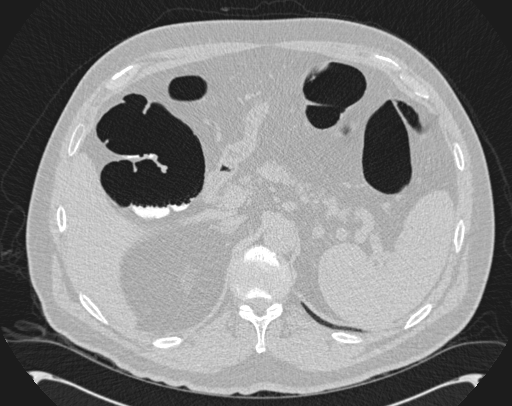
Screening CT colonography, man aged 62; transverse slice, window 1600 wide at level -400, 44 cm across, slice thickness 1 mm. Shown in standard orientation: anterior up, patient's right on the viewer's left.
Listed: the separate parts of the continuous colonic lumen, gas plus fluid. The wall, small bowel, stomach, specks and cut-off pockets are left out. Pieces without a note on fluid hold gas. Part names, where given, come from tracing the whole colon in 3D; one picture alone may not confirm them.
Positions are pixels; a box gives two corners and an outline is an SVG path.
Patient supine (lying on the back): fluid settles along the back wall.
Level: about 16 cm above the iliac crests. The open lumen of the colon shows in 5 places.
| Part | Side | Place | Width | Content |
| --- | --- | --- | --- | --- |
| hepatic flexure running into the ascending colon | on the patient's right | x1=97 y1=94 x2=204 y2=217 | 4.1 cm | 5% of it is fluid, tagged (400 HU), up to 14 mm deep, fluid at x1=127 y1=202 x2=187 y2=217 |
| transverse colon | on the patient's right | x1=169 y1=76 x2=205 y2=100 | 2.0 cm | gas |
| transverse colon | on the patient's left | outline M330 63L347 65L359 71L364 78L365 88L357 100L339 113L333 124L322 128L311 123L306 110L308 106L327 104L308 99L303 88L306 79L311 82L325 71Z | 3.6 cm | gas |
| descending colon | on the patient's left | x1=363 y1=100 x2=410 y2=193 | 4.1 cm | gas |
| descending colon | on the patient's left | outline M400 101L409 106L417 115V122L419 124L418 128L412 126L403 114L398 105V102Z | 0.9 cm | gas |